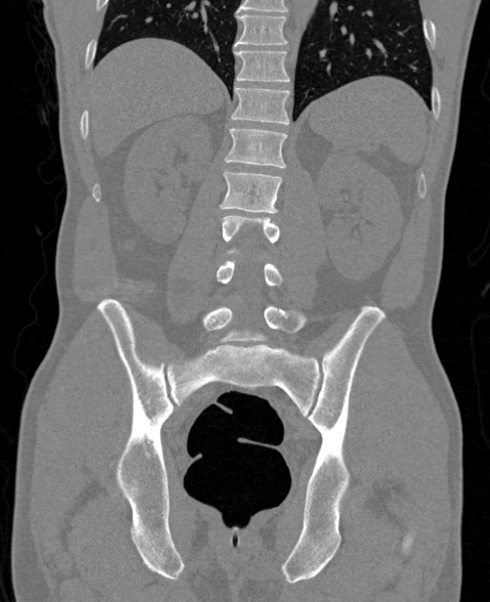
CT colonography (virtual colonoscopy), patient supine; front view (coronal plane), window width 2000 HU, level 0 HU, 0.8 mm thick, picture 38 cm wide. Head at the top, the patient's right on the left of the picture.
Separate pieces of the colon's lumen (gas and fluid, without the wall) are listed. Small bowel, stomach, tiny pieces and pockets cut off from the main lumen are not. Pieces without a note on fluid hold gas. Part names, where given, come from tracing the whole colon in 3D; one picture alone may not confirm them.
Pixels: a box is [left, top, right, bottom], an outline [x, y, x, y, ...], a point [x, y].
2 separate pieces of colon lumen.
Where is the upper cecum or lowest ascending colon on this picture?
On the patient's right, [129, 255, 163, 263], 0.5 cm wide, part gas, part fluid.
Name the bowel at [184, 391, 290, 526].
Rectum near the sigmoid colon, 5.7 cm wide.